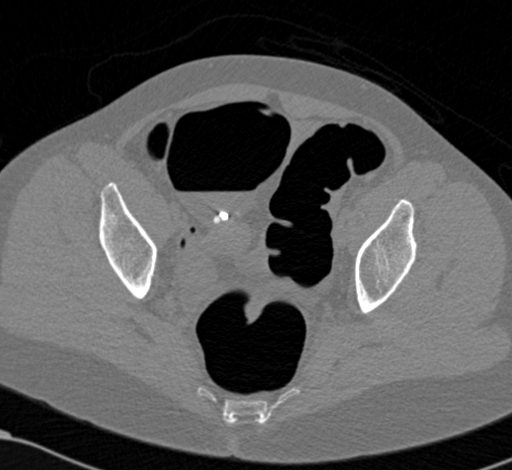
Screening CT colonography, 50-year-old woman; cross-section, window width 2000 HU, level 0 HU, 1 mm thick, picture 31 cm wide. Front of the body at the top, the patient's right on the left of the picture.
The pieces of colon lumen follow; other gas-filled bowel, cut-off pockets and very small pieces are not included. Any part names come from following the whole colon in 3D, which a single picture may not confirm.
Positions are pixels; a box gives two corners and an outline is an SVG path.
Patient supine (lying on the back): fluid settles along the back wall.
The slice lies about 11 cm below the iliac crests. 4 separate pieces of colon lumen.
Colonic loop, on the patient's right, at x1=148 y1=124 x2=167 y2=158: 1.1 cm wide, gas only. Colonic loop, near the midline, at x1=168 y1=102 x2=289 y2=217: 5.8 cm wide, about 15% fluid, untagged (20 HU), up to 18 mm deep, fluid at x1=175 y1=189 x2=249 y2=217. Colonic loop, across the midline, at x1=197 y1=293 x2=305 y2=392: 4.2 cm wide, gas only. Colonic loop, on the patient's left, at outline M331 124L340 128L352 124L371 132L381 143L384 155L376 167L363 173L355 171L349 156L345 161L349 177L335 189L323 187L329 197L319 208L327 212L331 222L330 268L316 283L303 285L287 274H276L270 267L269 257L280 255L281 250L267 245L269 226H293L290 220L272 214L270 202L298 148Z: 3.2 cm wide, gas only.